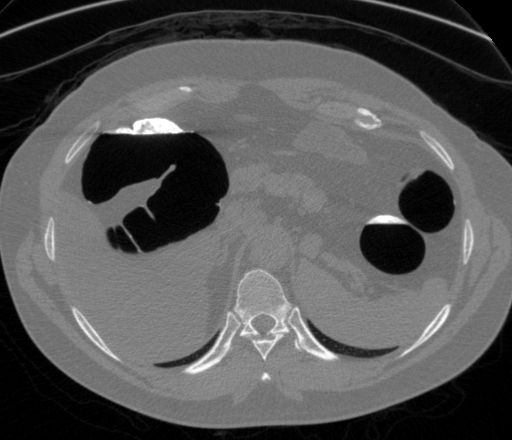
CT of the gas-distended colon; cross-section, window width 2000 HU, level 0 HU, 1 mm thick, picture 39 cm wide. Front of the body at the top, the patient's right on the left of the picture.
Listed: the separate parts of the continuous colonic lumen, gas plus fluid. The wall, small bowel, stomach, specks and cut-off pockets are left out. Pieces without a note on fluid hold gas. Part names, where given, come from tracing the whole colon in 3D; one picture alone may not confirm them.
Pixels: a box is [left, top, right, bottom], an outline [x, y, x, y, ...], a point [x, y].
Patient prone (lying on the front): fluid settles along the front wall.
Level: about 19 cm above the top of the iliac crests. 4 separate pieces of colon lumen.
| Part | Side | Place | Width | Content |
| --- | --- | --- | --- | --- |
| colonic loop | on the patient's right | outline [142, 115, 175, 119, 185, 134, 194, 133, 206, 140, 223, 162, 227, 178, 225, 192, 214, 203, 218, 209, 211, 221, 183, 238, 148, 250, 137, 243, 124, 219, 137, 208, 156, 219, 147, 202, 177, 165, 171, 163, 157, 177, 121, 186, 98, 202, 85, 196, 82, 180, 85, 162, 103, 131, 130, 127] | 4.4 cm | 10% of it is fluid, tagged (1030 HU), up to 17 mm deep, fluid at [103, 115, 184, 137] |
| colonic loop | on the patient's right | outline [119, 227, 122, 229, 127, 238, 134, 246, 135, 250, 123, 249, 118, 243, 116, 243, 114, 246, 113, 242, 110, 240, 108, 233, 110, 229, 115, 233, 116, 228] | 0.9 cm | gas |
| colonic loop | on the patient's left | [361, 215, 423, 273] | 3.9 cm | about 10% fluid, contrast-tagged, about 880 HU, up to 8 mm deep, fluid at [367, 215, 404, 225] |
| colonic loop | on the patient's left | [399, 172, 453, 231] | 3.8 cm | gas |